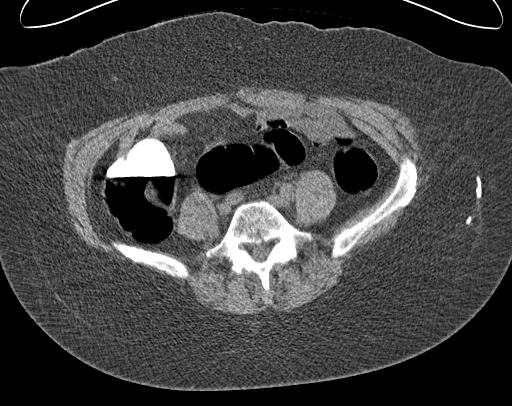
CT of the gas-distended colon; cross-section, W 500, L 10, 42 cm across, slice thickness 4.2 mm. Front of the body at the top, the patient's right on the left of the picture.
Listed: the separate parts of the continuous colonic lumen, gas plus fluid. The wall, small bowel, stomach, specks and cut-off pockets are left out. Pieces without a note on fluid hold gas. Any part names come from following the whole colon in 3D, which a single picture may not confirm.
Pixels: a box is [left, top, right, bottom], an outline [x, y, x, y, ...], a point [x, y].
The fluid lies against the front wall of the bowel, so the patient is prone (face down).
Level: about 1 cm below the top of the iliac crests. 4 separate pieces of colon lumen.
1. Colonic loop, on the patient's right: outline [145, 140, 157, 141, 164, 147, 171, 169, 171, 175, 165, 177, 172, 184, 168, 201, 156, 183, 162, 181, 163, 176, 147, 175, 143, 180, 139, 200, 152, 210, 164, 212, 164, 220, 170, 219, 167, 235, 153, 240, 134, 234, 143, 229, 139, 225, 124, 227, 106, 194, 108, 187, 121, 191, 127, 189, 126, 179, 112, 176, 110, 168]; 2.9 cm wide; about 40% fluid, contrast-tagged, about 990 HU, up to 33 mm deep, fluid at [110, 140, 171, 179].
2. Colonic loop, near the midline: [197, 146, 276, 191]; 3.3 cm wide.
3. Colonic loop, near the midline: [273, 131, 303, 162]; 1.8 cm wide.
4. Colonic loop, on the patient's left: [335, 150, 375, 190]; 2.9 cm wide.